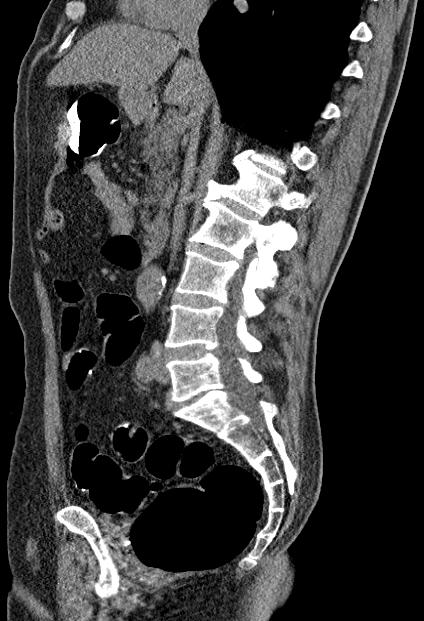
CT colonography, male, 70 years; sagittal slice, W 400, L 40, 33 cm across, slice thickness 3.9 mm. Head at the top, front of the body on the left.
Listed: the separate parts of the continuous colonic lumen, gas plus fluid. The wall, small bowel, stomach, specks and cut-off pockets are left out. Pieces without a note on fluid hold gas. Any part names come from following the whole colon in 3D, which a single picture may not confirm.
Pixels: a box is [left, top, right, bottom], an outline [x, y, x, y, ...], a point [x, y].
Patient prone (face down): fluid settles along the anterior wall.
The plane lies 1 cm right of the midline. 7 separate pieces of colon lumen.
1. Transverse colon: [67, 95, 118, 154]; 2.8 cm wide; 20% of it is fluid, tagged bright, near 1790 HU, up to 12 mm deep, fluid at [67, 102, 82, 152].
2. Sigmoid colon: outline [88, 353, 93, 356, 92, 363, 83, 377, 81, 378, 77, 386, 73, 385, 69, 378, 69, 369, 71, 363, 77, 355]; 1.4 cm wide.
3. Sigmoid colon: outline [82, 445, 90, 445, 96, 450, 87, 459, 89, 462, 95, 462, 100, 456, 106, 457, 118, 468, 120, 481, 128, 482, 135, 477, 145, 481, 146, 492, 133, 509, 105, 510, 92, 498, 88, 486, 79, 487, 73, 474, 73, 465, 75, 450]; 2.6 cm wide.
4. Sigmoid colon: outline [123, 428, 125, 430, 126, 438, 132, 442, 136, 439, 140, 431, 144, 433, 145, 442, 142, 451, 138, 456, 131, 460, 125, 458, 123, 452, 115, 444, 115, 436, 118, 431]; 1.4 cm wide.
5. Rectum: [132, 466, 261, 570]; 6.2 cm wide.
6. Sigmoid colon: [146, 437, 181, 477]; 2.2 cm wide.
7. Sigmoid colon: [181, 443, 210, 477]; 1.9 cm wide.